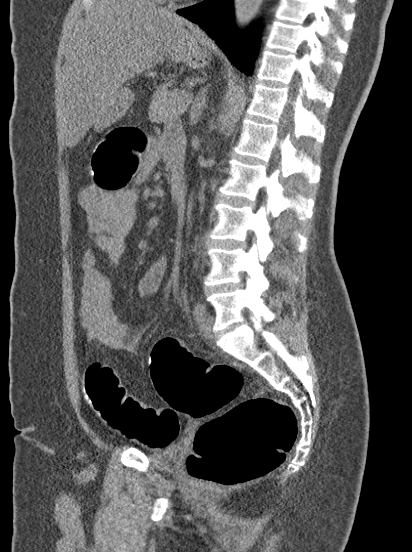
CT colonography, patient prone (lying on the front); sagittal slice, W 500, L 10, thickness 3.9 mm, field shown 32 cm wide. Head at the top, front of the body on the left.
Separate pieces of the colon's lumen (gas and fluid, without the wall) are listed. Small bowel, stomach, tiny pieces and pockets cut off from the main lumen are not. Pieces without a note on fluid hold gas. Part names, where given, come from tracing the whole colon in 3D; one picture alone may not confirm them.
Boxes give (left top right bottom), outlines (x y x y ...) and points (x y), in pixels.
The plane lies 1 cm left of the midline. The open lumen of the colon shows in 3 places.
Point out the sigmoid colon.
Outline (96 365 97 372 109 369 117 379 115 389 123 389 118 409 130 398 140 409 152 410 156 419 168 410 174 413 177 422 176 435 162 446 151 446 136 436 128 435 121 428 114 427 95 408 86 389 87 371), 2.3 cm wide; stretch from the rectum to the sigmoid colon, outline (164 339 205 363 203 377 216 367 239 376 236 394 212 413 227 414 257 399 291 412 292 443 288 450 274 448 284 455 282 461 263 474 227 483 189 472 191 456 205 459 195 451 198 431 226 415 194 416 160 393 151 365 154 347), 5.3 cm wide, a trace of fluid.
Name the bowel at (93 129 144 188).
Transverse colon, 3.1 cm wide.